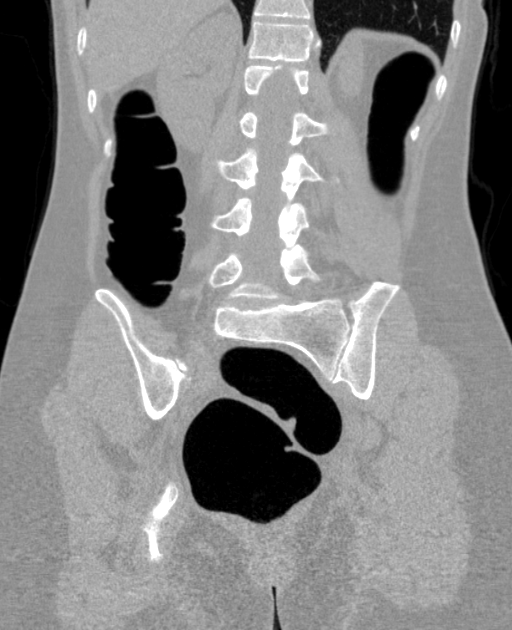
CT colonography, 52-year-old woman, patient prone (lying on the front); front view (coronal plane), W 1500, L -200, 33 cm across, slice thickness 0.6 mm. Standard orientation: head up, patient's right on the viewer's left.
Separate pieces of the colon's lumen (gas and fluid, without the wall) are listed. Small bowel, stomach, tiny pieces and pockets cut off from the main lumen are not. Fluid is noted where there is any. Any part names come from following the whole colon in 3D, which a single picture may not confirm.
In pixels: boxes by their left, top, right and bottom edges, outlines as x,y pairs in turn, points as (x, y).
The open lumen of the colon shows in 4 places.
Ascending colon near the cecum, on the patient's right, at (l=106, t=91, r=185, b=305): 4.3 cm wide. Rectum, near the midline, at (l=183, t=400, r=319, b=521): 6.4 cm wide. Sigmoid colon near the rectum, near the midline, at outline (244,347,282,352,309,372,339,415,338,439,329,450,308,450,294,434,294,415,284,419,268,402,229,384,221,362,227,352): 3.4 cm wide. Descending colon running into the splenic flexure, on the patient's left, at outline (410,52,424,56,433,74,402,138,400,175,396,187,388,192,373,180,369,160,373,93,379,73): 3.2 cm wide.